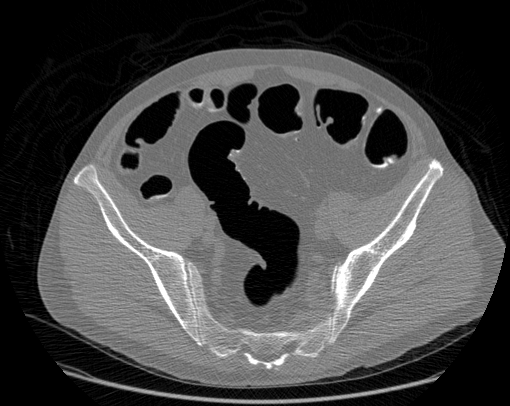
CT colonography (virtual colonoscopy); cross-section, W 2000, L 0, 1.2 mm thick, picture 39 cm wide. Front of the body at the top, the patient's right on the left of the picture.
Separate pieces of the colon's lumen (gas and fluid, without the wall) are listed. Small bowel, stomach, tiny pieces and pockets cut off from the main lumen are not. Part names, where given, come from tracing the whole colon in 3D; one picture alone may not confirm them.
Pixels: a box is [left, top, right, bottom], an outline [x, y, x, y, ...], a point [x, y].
Position: supine (face up), as the fluid layers on the back side.
The slice lies about 10 cm below the iliac crests. The open lumen of the colon shows in 4 places.
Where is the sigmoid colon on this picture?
Sigmoid colon near the rectum, near the midline, outline [220, 121, 231, 122, 244, 133, 241, 146, 232, 147, 226, 158, 248, 187, 247, 205, 255, 202, 258, 210, 265, 207, 278, 212, 291, 219, 298, 229, 292, 280, 261, 304, 248, 297, 244, 282, 254, 266, 265, 270, 266, 261, 258, 251, 224, 231, 211, 207, 215, 201, 208, 198, 191, 175, 189, 152, 196, 137, 205, 127], 3.6 cm wide, gas, with bright residue at its wall; near the midline, [258, 84, 301, 132], 2.8 cm wide, filled with gas; on the patient's left, outline [321, 89, 357, 94, 366, 101, 366, 109, 360, 118, 360, 128, 354, 137, 341, 143, 328, 132, 327, 126, 334, 122, 334, 118, 328, 115, 324, 122, 320, 114, 320, 104, 314, 105, 317, 93], 2.5 cm wide, gas only; on the patient's left, [365, 110, 406, 168], 3.0 cm wide, fluid fills about 10%, contrast-tagged, about 450 HU, fluid at [374, 154, 398, 168].
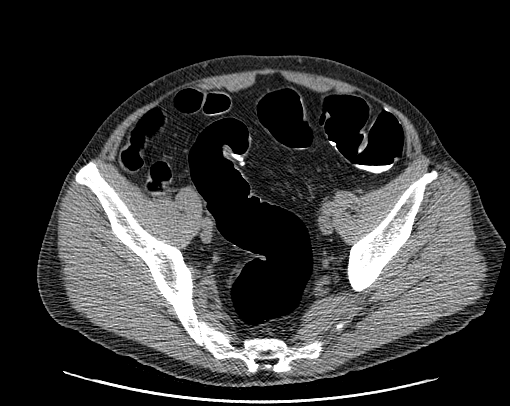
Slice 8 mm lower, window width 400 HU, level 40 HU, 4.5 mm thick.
Colon lumen: 3 pieces.
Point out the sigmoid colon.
Sigmoid colon near the rectum, across the midline, outline [224, 119, 241, 123, 247, 132, 246, 146, 240, 153, 224, 141, 218, 145, 220, 156, 231, 163, 248, 185, 246, 198, 257, 198, 259, 204, 266, 203, 295, 216, 305, 229, 310, 252, 309, 274, 295, 304, 260, 321, 248, 320, 239, 311, 233, 292, 243, 269, 254, 260, 265, 264, 267, 255, 226, 238, 192, 177, 193, 147, 207, 128], 4.0 cm wide, gas-filled; some tagged residue lies along the wall; near the midline, [258, 91, 310, 146], 3.1 cm wide, no fluid; on the patient's left, outline [334, 96, 358, 98, 367, 108, 364, 122, 356, 131, 358, 136, 362, 136, 354, 150, 357, 158, 367, 148, 370, 132, 382, 113, 389, 113, 396, 120, 402, 133, 401, 148, 398, 154, 391, 157, 390, 167, 380, 171, 361, 168, 356, 158, 348, 158, 329, 138, 326, 123, 332, 115, 325, 109, 325, 103], 2.6 cm wide, 5% of it is fluid, tagged bright, near 1010 HU, up to 7 mm deep, fluid at [357, 163, 391, 171].
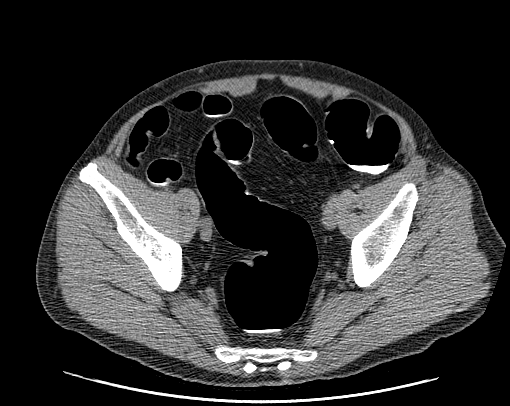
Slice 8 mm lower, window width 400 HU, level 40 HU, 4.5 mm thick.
Colon lumen: 4 pieces.
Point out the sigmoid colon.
Stretch from the rectum to the sigmoid colon, across the midline, outline [206, 139, 214, 146, 207, 150, 241, 182, 243, 194, 300, 217, 310, 230, 316, 267, 300, 313, 279, 330, 246, 332, 227, 305, 226, 278, 232, 267, 242, 264, 253, 268, 257, 257, 266, 257, 270, 252, 268, 248, 236, 244, 218, 229, 197, 176, 199, 158, 207, 148], 5.1 cm wide, under 5% fluid, contrast-tagged, about 680 HU, up to 5 mm deep, fluid at [245, 328, 259, 333] and [263, 328, 277, 332]; near the midline, [218, 120, 251, 159], 2.1 cm wide, gas-filled, no fluid; near the midline, outline [280, 98, 287, 98, 299, 104, 311, 119, 315, 139, 314, 141, 305, 140, 297, 148, 298, 151, 313, 148, 311, 157, 306, 158, 283, 148, 275, 141, 274, 134, 269, 132, 264, 121, 268, 119, 268, 112, 263, 113, 263, 110, 267, 103], 3.0 cm wide, filled with gas; on the patient's left, outline [344, 101, 356, 101, 366, 106, 368, 111, 362, 137, 365, 142, 372, 138, 376, 122, 381, 117, 388, 117, 395, 125, 398, 138, 392, 157, 383, 170, 372, 173, 352, 168, 335, 146, 336, 142, 330, 138, 327, 118, 332, 106], 2.9 cm wide, fluid fills about 10%, contrast-tagged, about 1420 HU, up to 9 mm deep, fluid at [349, 162, 387, 173].